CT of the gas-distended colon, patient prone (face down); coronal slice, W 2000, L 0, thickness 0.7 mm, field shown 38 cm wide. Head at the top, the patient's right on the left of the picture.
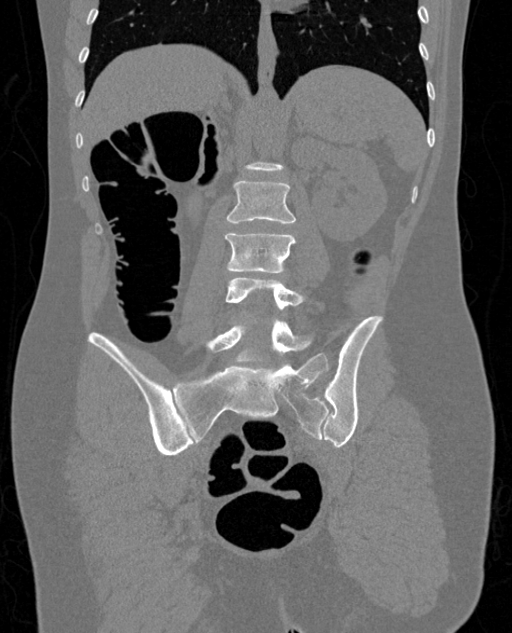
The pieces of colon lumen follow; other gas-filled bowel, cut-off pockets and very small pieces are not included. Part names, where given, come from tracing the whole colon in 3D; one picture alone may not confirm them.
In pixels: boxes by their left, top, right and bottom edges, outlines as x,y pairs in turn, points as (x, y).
The open lumen of the colon shows in 8 places.
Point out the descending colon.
On the patient's left, (l=356, t=252, r=368, b=262), 0.5 cm wide, filled with gas.
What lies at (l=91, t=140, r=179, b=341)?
Ascending colon near the cecum, 4.0 cm wide, no fluid.
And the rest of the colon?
Hepatic flexure, on the patient's right, outline (133,123,139,124,146,146,139,157,139,163,134,162,129,156,120,150,111,139,111,136,118,130,121,130,126,136,129,137,130,135,127,128), 1.6 cm wide, filled with gas.
Hepatic flexure, on the patient's right, (l=144, t=112, r=202, b=181), 3.6 cm wide, gas-filled, no fluid.
Sigmoid colon, near the midline, (l=209, t=436, r=245, b=496), 1.8 cm wide, gas only.
Rectum near the sigmoid colon, across the midline, outline (297,464,306,464,316,472,321,492,319,507,306,527,298,530,281,522,279,526,292,534,292,538,281,547,259,550,238,546,218,532,219,511,239,496,259,492,300,499,298,490,272,486), 4.1 cm wide, no fluid.
Sigmoid colon, near the midline, (l=243, t=422, r=284, b=450), 2.0 cm wide, gas only.
Sigmoid colon, near the midline, (l=248, t=455, r=287, b=479), 1.7 cm wide, gas-filled, no fluid.